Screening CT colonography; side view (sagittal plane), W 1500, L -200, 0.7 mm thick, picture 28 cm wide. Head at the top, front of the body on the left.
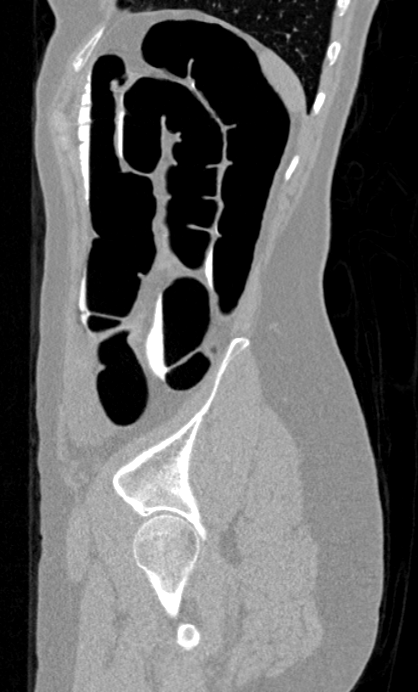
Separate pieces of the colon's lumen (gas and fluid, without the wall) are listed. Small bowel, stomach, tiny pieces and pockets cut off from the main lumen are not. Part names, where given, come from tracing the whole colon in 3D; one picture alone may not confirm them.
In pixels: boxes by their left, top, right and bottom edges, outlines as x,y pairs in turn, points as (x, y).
Position: prone, as the fluid layers on the front side.
The plane lies 9 cm left of the midline. Colon lumen: 5 pieces.
| Part | Place | Width | Content |
| --- | --- | --- | --- |
| loop of colon | outline (107,55,120,58,124,68,120,77,123,83,119,84,116,77,108,83,114,102,112,145,120,173,145,176,151,182,155,212,150,229,155,253,148,271,136,272,140,280,128,312,120,316,91,310,91,316,119,321,114,326,92,330,82,321,79,299,93,240,100,236,93,228,90,204,85,198,78,117,87,74,99,57) | 4.2 cm | fluid fills about 10%, contrast-tagged, about 730 HU, up to 11 mm deep, fluid at (l=78, t=72, r=93, b=198) and (l=79, t=269, r=90, b=326) |
| loop of colon | (l=97, t=332, r=147, b=425) | 3.1 cm | filled with gas |
| loop of colon | outline (141,78,184,86,214,119,221,133,220,161,204,167,216,168,215,194,201,196,216,204,212,223,185,225,209,235,202,262,195,268,187,267,172,250,166,222,172,197,167,189,167,174,170,167,178,164,173,146,182,141,181,131,172,132,167,128,165,114,160,116,160,156,150,172,132,167,118,153,119,116,128,113,121,105,121,97) | 2.8 cm | a little fluid, tagged (640 HU), up to 5 mm deep, fluid at (l=118, t=112, r=125, b=155) |
| loop of colon | outline (190,19,218,24,245,41,289,120,243,290,229,312,223,312,219,294,209,285,205,263,222,236,218,230,225,207,222,181,233,163,227,158,227,130,237,124,225,124,196,87,191,76,193,57,186,64,185,77,180,77,165,67,151,65,142,50,145,36,155,24) | 4.2 cm | under 5% fluid, tagged (770 HU), up to 6 mm deep, fluid at (l=205, t=251, r=213, b=286) |
| loop of colon | (l=146, t=279, r=209, b=389) | 3.5 cm | about 20% fluid, tagged (700 HU), up to 15 mm deep, fluid at (l=146, t=293, r=168, b=386) |